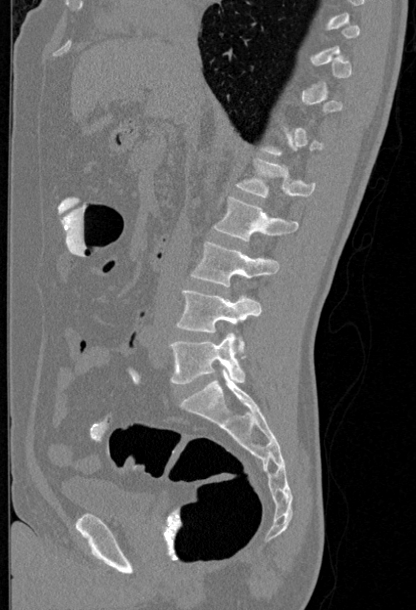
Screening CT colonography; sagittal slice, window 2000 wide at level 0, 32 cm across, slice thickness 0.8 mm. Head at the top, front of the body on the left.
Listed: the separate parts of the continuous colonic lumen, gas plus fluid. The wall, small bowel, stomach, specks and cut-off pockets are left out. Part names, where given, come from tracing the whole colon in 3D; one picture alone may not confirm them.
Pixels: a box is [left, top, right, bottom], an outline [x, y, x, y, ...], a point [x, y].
Position: prone (lying on the front), as the fluid layers on the front side.
The plane lies 2 cm right of the midline. Colon lumen: 3 pieces.
Transverse colon at [57, 203, 122, 255]: 3.3 cm wide, about 45% fluid, contrast-tagged, about 590 HU, up to 25 mm deep, fluid at [57, 203, 88, 255]. Sigmoid colon near the rectum at outline [134, 425, 179, 434, 179, 439, 170, 451, 159, 476, 153, 476, 146, 471, 143, 463, 136, 463, 132, 453, 126, 457, 121, 466, 112, 459, 109, 441, 113, 432, 117, 429, 126, 430]: 2.9 cm wide, gas, with bright residue at its wall. Rectum near the sigmoid colon at outline [201, 438, 219, 445, 240, 463, 257, 495, 261, 515, 254, 533, 231, 556, 184, 561, 177, 554, 175, 540, 164, 538, 170, 513, 177, 507, 196, 503, 199, 487, 238, 476, 223, 471, 188, 481, 169, 477, 187, 444]: 5.1 cm wide, fluid fills about 5%, tagged bright, near 970 HU, up to 16 mm deep, fluid at [163, 507, 182, 540].